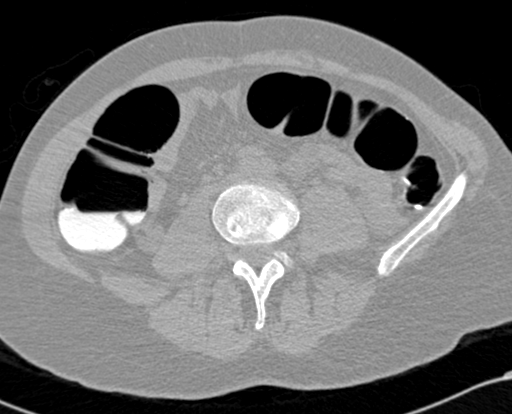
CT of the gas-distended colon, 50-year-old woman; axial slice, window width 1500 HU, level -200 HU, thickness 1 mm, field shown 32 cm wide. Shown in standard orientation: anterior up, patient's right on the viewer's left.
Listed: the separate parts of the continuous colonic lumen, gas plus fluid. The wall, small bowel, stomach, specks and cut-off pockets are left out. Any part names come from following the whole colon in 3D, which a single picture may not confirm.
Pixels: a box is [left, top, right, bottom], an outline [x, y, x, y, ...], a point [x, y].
Position: supine (lying on the back), as the fluid layers on the posterior side.
The slice lies about 1 cm below the iliac crests. Colon lumen: 8 pieces.
| Part | Side | Place | Width | Content |
| --- | --- | --- | --- | --- |
| ascending colon | on the patient's right | [61, 150, 147, 251] | 3.9 cm | about 45% fluid, tagged bright, near 570 HU, up to 28 mm deep, fluid at [63, 208, 144, 251] |
| upper cecum or lowest ascending colon | on the patient's right | outline [90, 139, 97, 140, 104, 144, 113, 146, 133, 154, 144, 156, 147, 159, 150, 158, 152, 163, 149, 165, 144, 165, 107, 154, 99, 148, 89, 144, 88, 141] | 0.6 cm | filled with gas |
| cecum near the ascending colon | on the patient's right | [94, 85, 178, 152] | 3.8 cm | gas-filled, no fluid |
| sigmoid colon | near the midline | [247, 73, 330, 135] | 2.8 cm | no fluid |
| sigmoid colon | on the patient's left | [327, 92, 351, 136] | 1.3 cm | gas-filled, no fluid |
| sigmoid colon | on the patient's left | [355, 108, 416, 169] | 3.4 cm | gas only |
| sigmoid colon | on the patient's left | [360, 101, 375, 116] | 0.7 cm | gas-filled, no fluid |
| junction of the sigmoid and descending colon | on the patient's left | [407, 157, 439, 204] | 1.5 cm | gas, with bright residue at its wall |
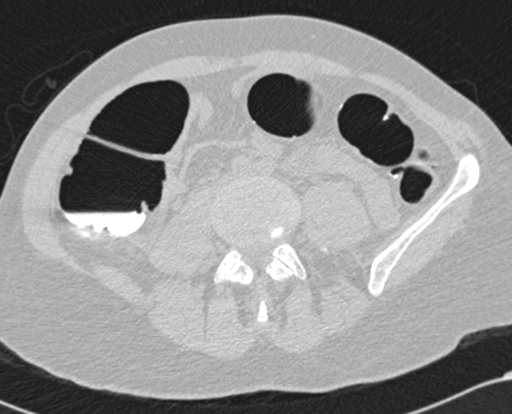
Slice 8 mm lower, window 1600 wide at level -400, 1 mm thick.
Colon lumen: 5 pieces.
| Part | Side | Place | Width | Content |
| --- | --- | --- | --- | --- |
| ascending colon near the cecum | on the patient's right | [60, 139, 164, 237] | 4.7 cm | 25% of it is fluid, contrast-tagged, about 600 HU, up to 18 mm deep, fluid at [64, 209, 142, 237] |
| cecum near the ascending colon | on the patient's right | [90, 81, 188, 153] | 4.3 cm | no fluid |
| sigmoid colon | near the midline | [248, 74, 310, 136] | 3.5 cm | no fluid |
| sigmoid colon | on the patient's left | [338, 94, 412, 165] | 2.7 cm | gas only |
| junction of the sigmoid and descending colon | on the patient's left | [400, 168, 430, 201] | 1.5 cm | gas only |
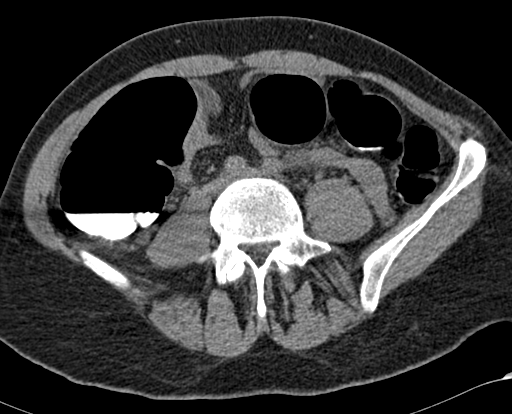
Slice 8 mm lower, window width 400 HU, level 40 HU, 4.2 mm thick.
6 separate pieces of colon lumen.
| Part | Side | Place | Width | Content |
| --- | --- | --- | --- | --- |
| stretch from the ascending colon to the cecum | on the patient's right | [62, 78, 195, 239] | 5.4 cm | fluid fills about 15%, tagged bright, near 740 HU, up to 19 mm deep, fluid at [65, 209, 158, 239] |
| sigmoid colon | near the midline | [253, 76, 324, 142] | 4.1 cm | no fluid |
| sigmoid colon | on the patient's left | outline [340, 82, 349, 83, 353, 85, 356, 89, 356, 93, 343, 107, 337, 112, 334, 112, 330, 104, 329, 96, 331, 90] | 1.2 cm | no fluid |
| sigmoid colon | on the patient's left | [340, 98, 399, 149] | 2.5 cm | almost all gas |
| junction of the sigmoid and descending colon | on the patient's left | outline [401, 177, 410, 180, 428, 182, 430, 188, 419, 200, 413, 201, 411, 200, 416, 197, 414, 192, 402, 185, 398, 185, 398, 180] | 0.9 cm | filled with gas |
| junction of the sigmoid and descending colon | on the patient's left | [404, 128, 437, 166] | 1.8 cm | gas-filled, no fluid |